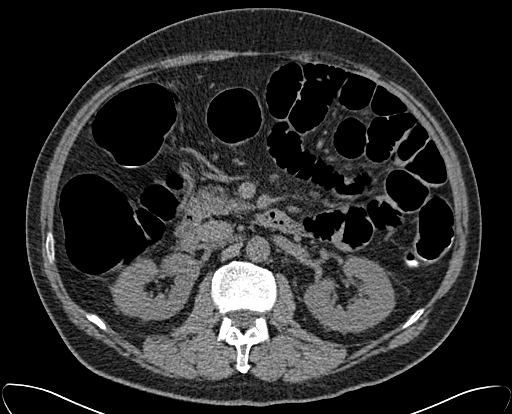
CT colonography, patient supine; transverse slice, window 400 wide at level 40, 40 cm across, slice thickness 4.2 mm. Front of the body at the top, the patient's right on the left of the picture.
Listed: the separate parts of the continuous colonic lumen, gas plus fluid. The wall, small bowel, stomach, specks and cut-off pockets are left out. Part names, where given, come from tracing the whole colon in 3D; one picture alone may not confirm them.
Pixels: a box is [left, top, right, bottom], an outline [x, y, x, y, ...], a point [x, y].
The slice lies about 9 cm above the top of the iliac crests. The open lumen of the colon shows in 6 places.
1. Hepatic flexure running into the ascending colon, on the patient's right: [61, 175, 145, 273]; 4.7 cm wide; filled with gas.
2. Transverse colon, on the patient's right: [93, 85, 175, 164]; 4.8 cm wide; gas only.
3. Hepatic flexure, on the patient's right: outline [142, 210, 156, 218, 161, 224, 159, 233, 155, 234, 154, 236, 150, 235, 147, 232, 139, 219, 139, 213]; 1.2 cm wide; filled with gas.
4. Hepatic flexure, on the patient's right: [142, 187, 174, 217]; 1.9 cm wide; gas only.
5. Transverse colon, near the midline: [209, 90, 259, 141]; 3.7 cm wide; filled with gas.
6. Descending colon, on the patient's left: [417, 200, 452, 258]; 2.3 cm wide; gas-filled, no fluid.
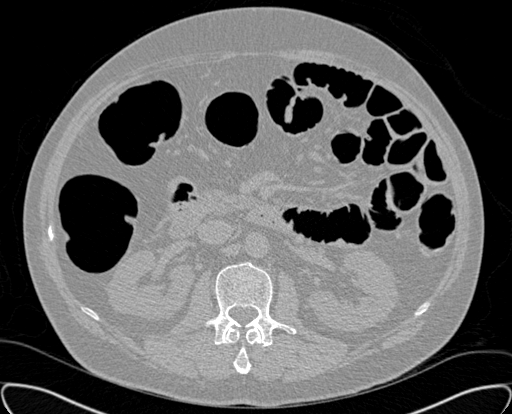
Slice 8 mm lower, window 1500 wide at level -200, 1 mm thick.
Colon lumen: 4 pieces.
1. Ascending colon near the hepatic flexure, on the patient's right: [59, 175, 136, 271]; 5.0 cm wide; filled with gas.
2. Transverse colon, on the patient's right: [99, 81, 180, 164]; 4.2 cm wide; gas only.
3. Transverse colon, near the midline: [206, 93, 257, 146]; 3.9 cm wide; no fluid.
4. Descending colon, on the patient's left: [419, 195, 454, 248]; 2.5 cm wide; no fluid.
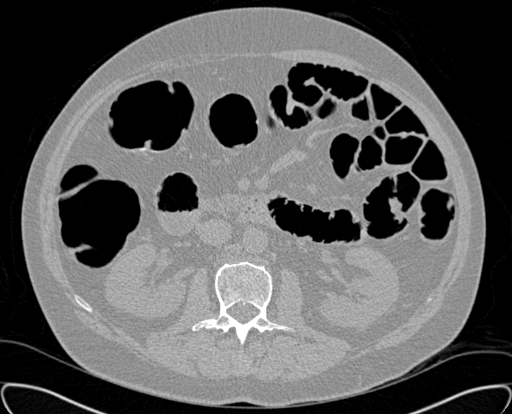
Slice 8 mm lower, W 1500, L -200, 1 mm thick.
The open lumen of the colon shows in 5 places.
1. Ascending colon, on the patient's right: [59, 180, 139, 266]; 5.0 cm wide; gas-filled, no fluid.
2. Ascending colon, on the patient's right: outline [80, 165, 86, 165, 91, 167, 94, 169, 96, 174, 71, 188, 63, 190, 61, 182, 66, 173, 73, 167]; 1.4 cm wide; gas-filled, no fluid.
3. Transverse colon, on the patient's right: [110, 81, 193, 149]; 4.3 cm wide; gas-filled, no fluid.
4. Transverse colon, near the midline: [210, 94, 256, 146]; 3.5 cm wide; filled with gas.
5. Descending colon, on the patient's left: [421, 189, 453, 238]; 1.9 cm wide; gas-filled, no fluid.